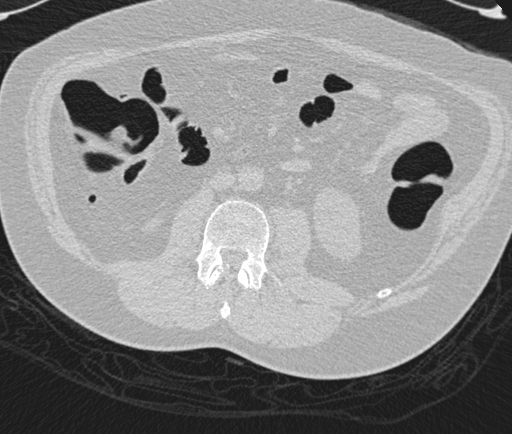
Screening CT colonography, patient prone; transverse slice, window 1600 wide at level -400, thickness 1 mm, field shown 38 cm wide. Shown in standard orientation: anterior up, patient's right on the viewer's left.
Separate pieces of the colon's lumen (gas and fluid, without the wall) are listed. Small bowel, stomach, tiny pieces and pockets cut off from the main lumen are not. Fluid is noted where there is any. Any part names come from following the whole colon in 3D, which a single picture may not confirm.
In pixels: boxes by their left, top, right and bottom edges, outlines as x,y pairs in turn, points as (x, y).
Height: about 6 cm above the top of the iliac crests. 4 separate pieces of colon lumen.
1. Cecum, on the patient's right: outline (76,80,94,83,121,103,130,99,146,102,155,113,156,135,143,149,132,152,131,149,143,135,133,139,122,123,103,135,75,123,61,94,66,83); 3.0 cm wide.
2. Cecum, on the patient's right: (l=86, t=154, r=117, b=170); 1.2 cm wide.
3. Descending colon, on the patient's left: (l=388, t=183, r=441, b=228); 2.8 cm wide.
4. Descending colon, on the patient's left: (l=392, t=142, r=451, b=181); 2.3 cm wide.